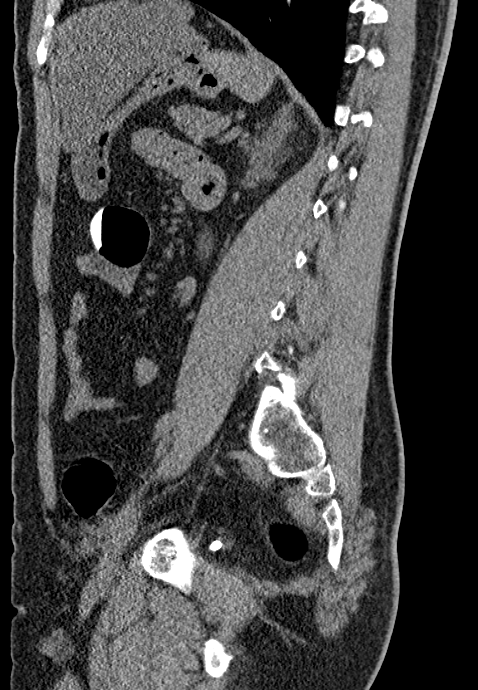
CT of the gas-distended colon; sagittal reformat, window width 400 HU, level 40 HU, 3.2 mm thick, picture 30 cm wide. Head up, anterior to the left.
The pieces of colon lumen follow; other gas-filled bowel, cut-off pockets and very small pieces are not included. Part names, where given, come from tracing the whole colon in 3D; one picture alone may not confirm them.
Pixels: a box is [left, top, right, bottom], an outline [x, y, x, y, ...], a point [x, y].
The fluid lies against the anterior wall of the bowel, so the patient is prone.
The plane lies 4 cm left of the midline. Colon lumen: 3 pieces.
Sigmoid colon at [64, 461, 114, 507]: 2.4 cm wide, gas-filled, no fluid. Transverse colon at [91, 207, 147, 258]: 3.0 cm wide, 15% of it is fluid, contrast-tagged, about 540 HU, up to 9 mm deep, fluid at [91, 210, 104, 249]. Upper rectum or lowest sigmoid colon at [275, 529, 303, 557]: 1.6 cm wide, gas-filled, no fluid.